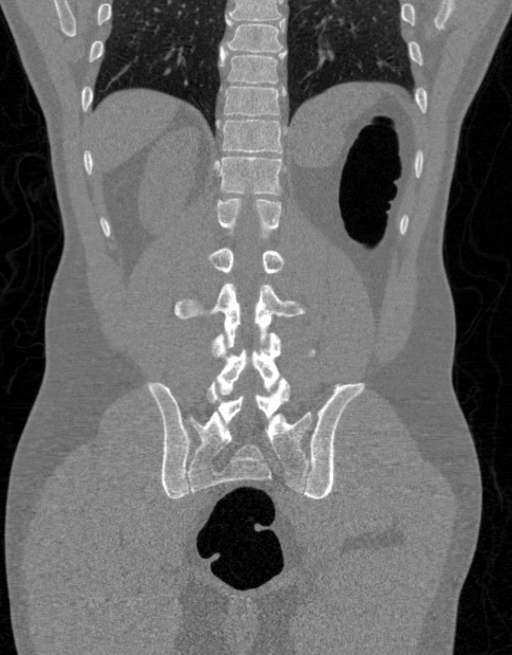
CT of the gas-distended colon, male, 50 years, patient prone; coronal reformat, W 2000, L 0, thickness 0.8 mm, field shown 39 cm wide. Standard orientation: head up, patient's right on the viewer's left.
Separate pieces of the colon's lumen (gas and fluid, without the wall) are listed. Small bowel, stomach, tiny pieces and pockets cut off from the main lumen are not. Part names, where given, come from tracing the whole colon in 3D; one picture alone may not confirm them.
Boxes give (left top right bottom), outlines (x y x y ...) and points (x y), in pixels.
2 separate pieces of colon lumen.
Rectum near the sigmoid colon, near the midline, at (197 488 282 589): 4.2 cm wide, no fluid. Descending colon, on the patient's left, at (340 116 400 246): 3.9 cm wide, gas only.